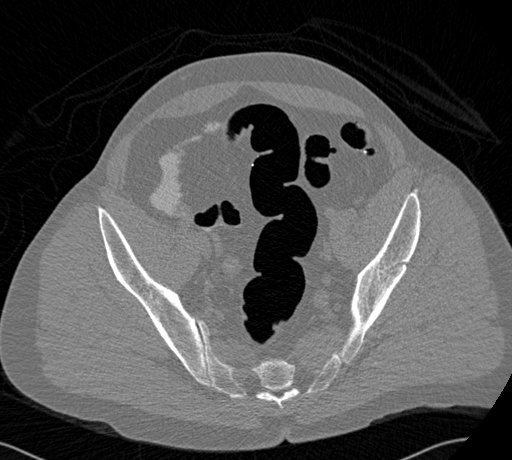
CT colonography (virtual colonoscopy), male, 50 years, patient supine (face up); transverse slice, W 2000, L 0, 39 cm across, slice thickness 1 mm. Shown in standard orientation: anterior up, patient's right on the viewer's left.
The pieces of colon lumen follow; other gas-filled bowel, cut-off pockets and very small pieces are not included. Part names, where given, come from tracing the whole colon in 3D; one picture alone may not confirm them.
In pixels: boxes by their left, top, right and bottom edges, outlines as x,y pairs in turn, points as (x, y).
The slice lies about 11 cm below the top of the iliac crests. Colon lumen: 3 pieces.
Sigmoid colon near the rectum, near the midline, at outline (259,104,278,108,294,127,299,148,297,174,282,186,299,187,316,217,308,250,302,256,291,257,303,274,300,299,287,319,271,324,273,332,262,342,255,340,245,325,248,316,243,308,244,290,262,275,254,267,254,258,264,227,273,220,280,221,284,214,264,215,255,207,250,175,255,160,274,151,253,148,252,123,242,126,238,133,228,133,229,121,236,112): 3.6 cm wide, filled with gas. Sigmoid colon, on the patient's left, at outline (314,135,323,136,328,141,328,147,330,149,334,148,335,150,334,152,330,151,327,156,318,155,310,157,314,162,326,165,328,169,328,180,325,184,319,187,312,185,305,173,305,164,307,160,305,147,308,138): 1.6 cm wide, gas-filled, no fluid. Sigmoid colon, on the patient's left, at (l=341, t=123, r=364, b=148): 1.4 cm wide, gas only.